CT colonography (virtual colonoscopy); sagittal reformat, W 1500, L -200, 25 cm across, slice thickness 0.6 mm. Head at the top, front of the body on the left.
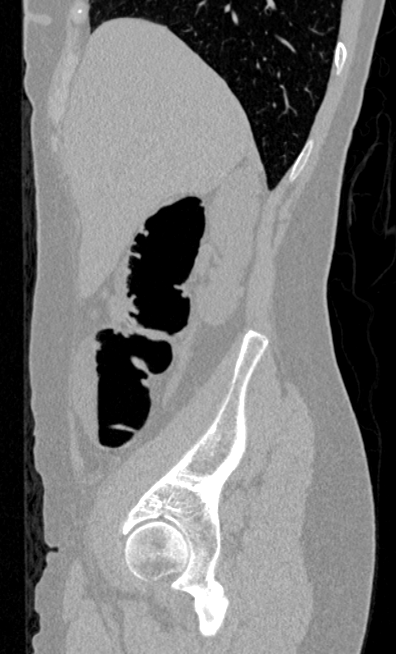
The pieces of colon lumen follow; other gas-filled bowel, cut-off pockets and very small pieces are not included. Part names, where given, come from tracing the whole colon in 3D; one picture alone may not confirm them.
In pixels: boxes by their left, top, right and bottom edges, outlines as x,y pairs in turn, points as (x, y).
The fluid lies against the anterior wall of the bowel, so the patient is prone.
The plane lies 8 cm right of the midline. 2 separate pieces of colon lumen.
Ascending colon at outline (95,329,99,334,111,329,124,338,141,335,152,342,166,342,170,347,169,364,158,373,151,371,142,357,129,357,132,365,146,375,139,382,147,389,149,407,137,429,123,423,107,426,132,434,119,446,89,442,78,418,81,401,72,365,79,343): 3.9 cm wide, 30% of it is fluid, untagged (10 HU), up to 19 mm deep, fluid at (l=72, t=330, r=101, b=444). Right colic (hepatic) flexure running into the ascending colon at (l=128, t=197, r=204, b=333): 3.3 cm wide, no fluid.